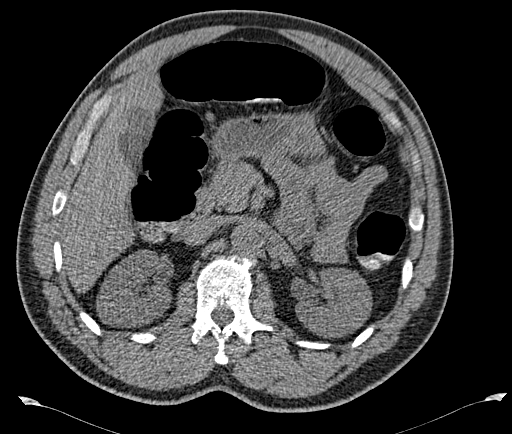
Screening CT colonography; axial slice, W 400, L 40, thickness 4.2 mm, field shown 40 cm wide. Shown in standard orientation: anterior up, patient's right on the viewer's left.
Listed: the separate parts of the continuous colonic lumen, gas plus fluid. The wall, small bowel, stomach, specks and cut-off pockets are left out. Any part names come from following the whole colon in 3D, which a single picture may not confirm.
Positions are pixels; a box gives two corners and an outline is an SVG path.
Position: supine (face up), as the fluid layers on the back side.
Level: about 10 cm above the top of the iliac crests. Colon lumen: 4 pieces.
Transverse colon running into the hepatic flexure, on the patient's right, at outline M175 111L191 113L198 120L200 132L186 136L200 139L206 156L201 166L191 167L199 176V184L190 191L193 207L172 220V228L162 239L152 241L135 229L133 194L141 177L153 181L151 170L145 165L146 154L162 120Z: 3.6 cm wide, fluid fills about 10%, not tagged, about 80 HU, up to 18 mm deep, fluid at x1=134 y1=219 x2=174 y2=241. Transverse colon, across the midline, at x1=161 y1=43 x2=323 y2=105: 4.8 cm wide, about 5% fluid, not tagged, about 80 HU, up to 8 mm deep, fluid at x1=223 y1=96 x2=277 y2=105. Transverse colon, on the patient's left, at x1=335 y1=108 x2=383 y2=154: 3.1 cm wide, no fluid. Descending colon, on the patient's left, at x1=359 y1=213 x2=403 y2=268: 3.1 cm wide, about 20% fluid, near 130 HU, up to 15 mm deep, fluid at x1=362 y1=250 x2=391 y2=268.